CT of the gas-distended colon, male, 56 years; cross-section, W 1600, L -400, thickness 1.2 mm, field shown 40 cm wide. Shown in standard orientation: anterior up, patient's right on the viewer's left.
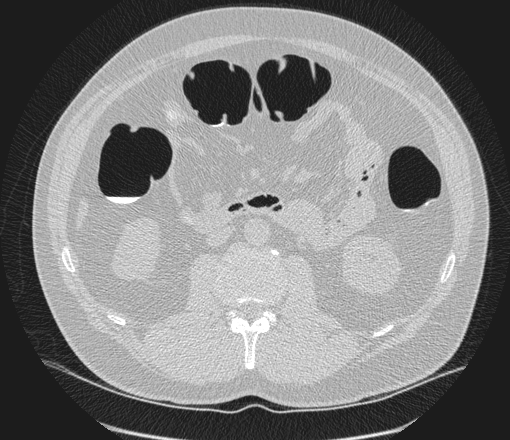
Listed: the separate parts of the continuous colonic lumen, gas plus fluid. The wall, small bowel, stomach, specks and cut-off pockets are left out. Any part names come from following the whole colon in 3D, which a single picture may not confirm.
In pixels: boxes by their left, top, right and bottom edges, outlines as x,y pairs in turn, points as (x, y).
The fluid lies against the back wall of the bowel, so the patient is supine.
Height: about 8 cm above the iliac crests. Colon lumen: 5 pieces.
1. Ascending colon, on the patient's right: (l=98, t=124, r=171, b=202); 4.2 cm wide; fluid fills about 5%, tagged bright, near 1600 HU, up to 6 mm deep, fluid at (l=108, t=195, r=137, b=202).
2. Transverse colon, on the patient's right: (l=183, t=60, r=250, b=124); 3.7 cm wide; gas-filled; some tagged residue lies along the wall.
3. Transverse colon, near the midline: (l=253, t=90, r=261, b=110); 0.5 cm wide; no fluid.
4. Transverse colon, on the patient's left: outline (286,55,306,59,314,83,317,79,315,64,324,68,329,74,330,83,328,89,308,105,298,118,286,120,284,113,275,109,273,113,278,120,274,120,270,117,257,74,265,62,273,60,278,65,279,75,287,65); 3.3 cm wide; no fluid.
5. Descending colon, on the patient's left: (l=389, t=147, r=439, b=207); 3.7 cm wide; filled with gas.